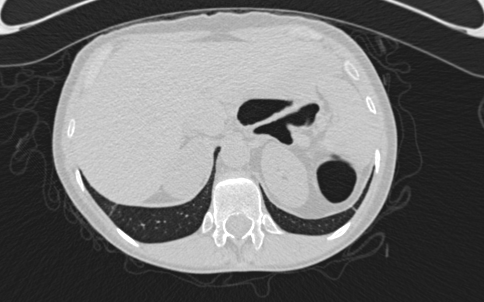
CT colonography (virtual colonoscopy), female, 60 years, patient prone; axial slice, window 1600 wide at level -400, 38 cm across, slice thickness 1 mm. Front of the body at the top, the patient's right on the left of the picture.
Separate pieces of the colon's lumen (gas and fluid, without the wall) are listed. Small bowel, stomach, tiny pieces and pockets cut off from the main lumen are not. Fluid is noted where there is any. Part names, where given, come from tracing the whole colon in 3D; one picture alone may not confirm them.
Pixels: a box is [left, top, right, bottom], an outline [x, y, x, y, ...], a point [x, y].
Level: about 14 cm above the iliac crests. The open lumen of the colon shows in one place.
1. Left colic (splenic) flexure, on the patient's left: [317, 161, 355, 202]; 2.8 cm wide.